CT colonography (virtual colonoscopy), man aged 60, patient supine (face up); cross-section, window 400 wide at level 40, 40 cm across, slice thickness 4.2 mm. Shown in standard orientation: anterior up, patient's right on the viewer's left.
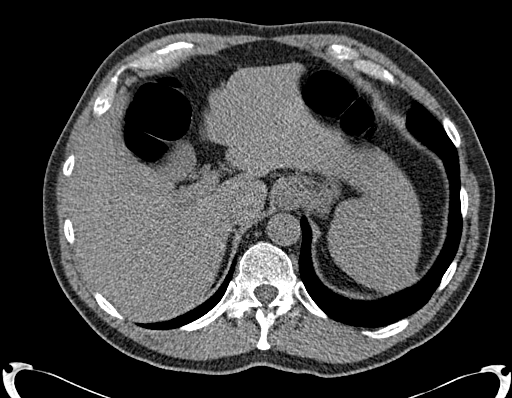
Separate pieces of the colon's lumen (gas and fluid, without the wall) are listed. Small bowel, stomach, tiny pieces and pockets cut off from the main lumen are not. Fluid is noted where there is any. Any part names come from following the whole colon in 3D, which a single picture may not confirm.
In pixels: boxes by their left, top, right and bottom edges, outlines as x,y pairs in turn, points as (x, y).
The slice lies about 17 cm above the iliac crests. The open lumen of the colon shows in 4 places.
Hepatic flexure, on the patient's right, at (l=127, t=84, r=189, b=138): 3.7 cm wide. Hepatic flexure, on the patient's right, at outline (128,128,134,129,139,133,144,134,161,143,163,145,163,149,153,157,146,158,138,155,132,150,127,141): 1.7 cm wide. Left colic (splenic) flexure, on the patient's left, at (l=306, t=73, r=352, b=111): 2.8 cm wide. Left colic (splenic) flexure, on the patient's left, at (l=343, t=103, r=370, b=131): 1.8 cm wide.